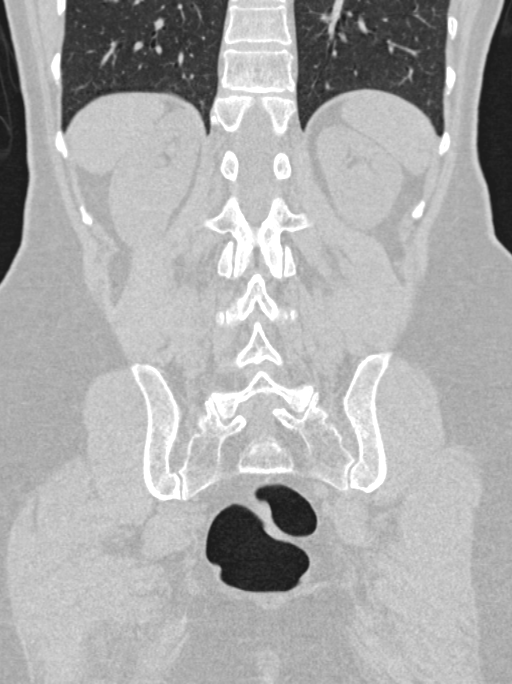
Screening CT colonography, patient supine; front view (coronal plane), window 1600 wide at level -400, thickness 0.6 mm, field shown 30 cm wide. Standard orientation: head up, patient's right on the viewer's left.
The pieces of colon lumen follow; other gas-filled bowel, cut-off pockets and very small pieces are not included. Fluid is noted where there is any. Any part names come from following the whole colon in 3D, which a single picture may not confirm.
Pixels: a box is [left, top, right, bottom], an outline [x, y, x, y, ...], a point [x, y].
The open lumen of the colon shows in 2 places.
Rectum, near the midline, at [207, 505, 308, 590]: 3.5 cm wide. Upper rectum or lowest sigmoid colon, near the midline, at outline [271, 486, 287, 487, 308, 502, 315, 516, 315, 527, 311, 533, 291, 534, 277, 525, 269, 502, 257, 496, 259, 489]: 2.2 cm wide.